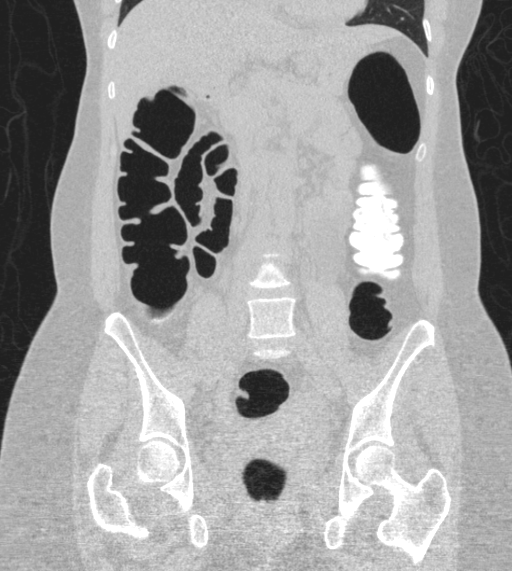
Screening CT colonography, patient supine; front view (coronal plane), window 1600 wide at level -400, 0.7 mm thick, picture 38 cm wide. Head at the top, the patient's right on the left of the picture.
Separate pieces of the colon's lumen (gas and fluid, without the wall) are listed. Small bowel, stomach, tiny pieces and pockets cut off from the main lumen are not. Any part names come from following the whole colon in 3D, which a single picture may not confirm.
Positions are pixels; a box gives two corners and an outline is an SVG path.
The open lumen of the colon shows in 7 places.
Ascending colon, on the patient's right, at outline M129 139L167 166L165 175L153 179L167 186L169 197L153 205L148 213L158 214L172 207L185 227L186 236L181 244L168 243L176 260L186 257L185 290L164 308L136 297L132 278L139 264L126 262L123 256L125 247L135 245L134 240L123 237V226L142 221L139 217L123 219L119 212L127 204L120 198L118 184L121 177L128 175L121 169V155L133 152L125 146Z: 3.8 cm wide, no fluid. Hepatic flexure running into the ascending colon, on the patient's right, at x1=133 y1=90 x2=194 y2=157: 3.8 cm wide, filled with gas. Sigmoid colon near the rectum, near the midline, at x1=237 y1=371 x2=287 y2=416: 2.7 cm wide, filled with gas. Rectum, near the midline, at x1=244 y1=460 x2=283 y2=498: 2.3 cm wide, gas-filled, no fluid. Descending colon running into the splenic flexure, on the patient's left, at x1=349 y1=53 x2=419 y2=152: 4.3 cm wide, filled with gas. Transverse colon, on the patient's left, at outline M364 166L375 167L378 181L385 191L383 196L396 203L392 212L397 215L396 233L401 235L402 242L394 252L401 255L402 260L387 269L398 270V275L393 278L370 270L363 272L362 269L369 268L354 259L360 251L350 241L351 234L357 231L353 213L359 207L356 201L369 196L360 193L359 186L372 181L362 177Z: 3.1 cm wide, fluid-filled, almost no gas, tagged bright, near 640 HU. Descending colon near the sigmoid colon, on the patient's left, at x1=350 y1=282 x2=390 y2=338: 2.7 cm wide, gas-filled, no fluid.